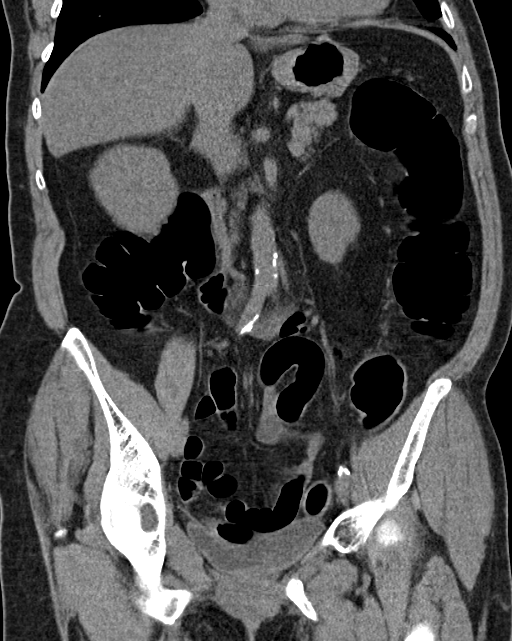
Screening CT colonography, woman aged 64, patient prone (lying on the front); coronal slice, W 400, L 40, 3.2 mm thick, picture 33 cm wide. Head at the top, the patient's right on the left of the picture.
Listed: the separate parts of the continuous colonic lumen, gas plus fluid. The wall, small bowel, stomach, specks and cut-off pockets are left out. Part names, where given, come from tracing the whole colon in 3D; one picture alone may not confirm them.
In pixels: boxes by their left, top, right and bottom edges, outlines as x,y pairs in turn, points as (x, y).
6 separate pieces of colon lumen.
1. Right colic (hepatic) flexure running into the ascending colon, on the patient's right: outline (183,195,197,197,205,207,212,264,203,273,192,276,186,269,188,259,182,259,179,264,184,281,180,288,168,295,155,283,154,288,163,297,160,303,145,308,136,299,140,323,120,324,117,316,105,314,97,303,96,297,107,296,88,288,86,272,92,265,110,269,98,258,98,251,109,239,126,255,133,256,118,235,128,234,151,246,177,214); 2.8 cm wide; gas-filled, no fluid.
2. Sigmoid colon, on the patient's left: outline (287,339,310,342,320,352,322,360,321,371,311,393,298,414,288,419,279,414,278,401,284,391,297,383,299,362,293,361,272,381,267,381,263,375,263,362,267,352,280,341); 1.6 cm wide; filled with gas.
3. Sigmoid colon, on the patient's left: (l=307, t=486, r=324, b=511); 1.0 cm wide; no fluid.
4. Descending colon running into the left colic (splenic) flexure, on the patient's left: outline (370,81,405,87,432,107,434,113,429,121,442,117,455,140,460,167,460,194,455,205,425,211,410,208,403,196,406,184,415,176,415,167,404,158,401,146,379,148,355,133,355,96); 4.1 cm wide; filled with gas.
5. Junction of the sigmoid and descending colon, on the patient's left: (l=352, t=357, r=401, b=423); 2.9 cm wide; gas-filled, no fluid.
6. Transverse colon, on the patient's left: (l=394, t=225, r=469, b=333); 3.9 cm wide; filled with gas.